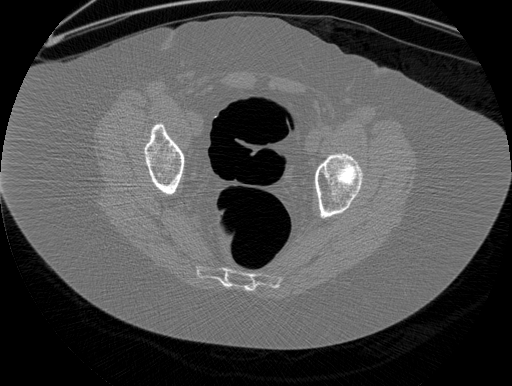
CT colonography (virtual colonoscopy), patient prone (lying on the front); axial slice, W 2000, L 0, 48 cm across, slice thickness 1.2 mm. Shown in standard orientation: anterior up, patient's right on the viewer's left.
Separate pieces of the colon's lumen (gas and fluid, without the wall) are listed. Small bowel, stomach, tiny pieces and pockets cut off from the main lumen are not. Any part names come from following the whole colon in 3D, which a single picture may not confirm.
Pixels: a box is [left, top, right, bottom], an outline [x, y, x, y, ...], a point [x, y].
The slice lies about 11 cm below the iliac crests. Colon lumen: 2 pieces.
1. Loop of colon, across the midline: [208, 98, 293, 185]; 4.2 cm wide; filled with gas.
2. Loop of colon, near the midline: [217, 186, 290, 268]; 5.2 cm wide; gas-filled, no fluid.
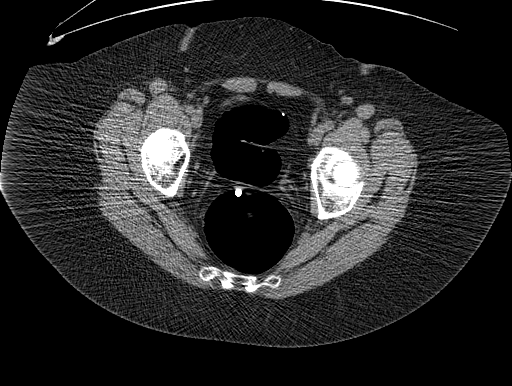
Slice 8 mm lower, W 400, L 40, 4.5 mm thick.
The open lumen of the colon shows in 2 places.
1. Loop of colon, across the midline: [206, 191, 293, 272]; 4.7 cm wide; gas-filled; some tagged residue lies along the wall.
2. Loop of colon, near the midline: [212, 108, 286, 184]; 3.3 cm wide; no fluid.
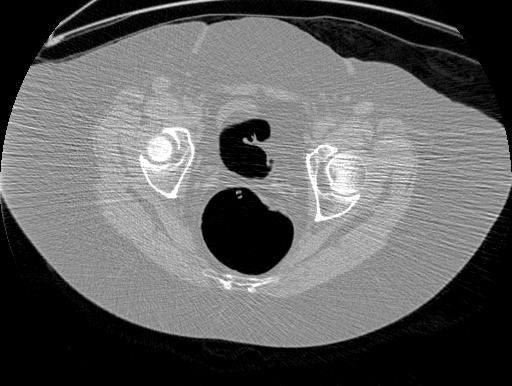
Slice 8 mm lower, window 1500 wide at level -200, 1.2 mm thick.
The open lumen of the colon shows in 2 places.
1. Loop of colon, across the midline: [202, 188, 292, 274]; 6.5 cm wide; no fluid.
2. Loop of colon, near the midline: [220, 120, 269, 176]; 2.9 cm wide; filled with gas.